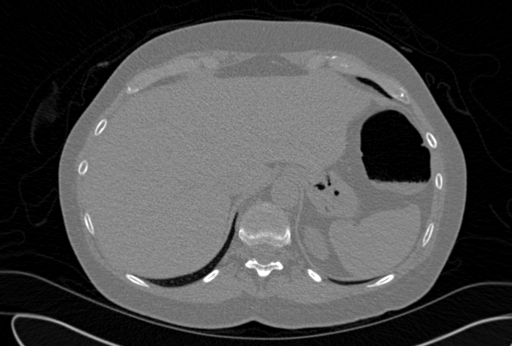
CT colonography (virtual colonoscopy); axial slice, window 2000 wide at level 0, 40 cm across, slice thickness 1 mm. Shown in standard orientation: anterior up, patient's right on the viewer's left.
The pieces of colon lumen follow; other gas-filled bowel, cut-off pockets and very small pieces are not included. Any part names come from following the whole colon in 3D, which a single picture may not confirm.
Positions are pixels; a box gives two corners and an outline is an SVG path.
Patient supine: fluid settles along the back wall.
Level: about 15 cm above the iliac crests. Colon lumen: one piece.
1. Splenic flexure, on the patient's left: x1=361 y1=110 x2=429 y2=193; 4.6 cm wide; fluid fills about 10%, untagged (20 HU), up to 12 mm deep, fluid at x1=373 y1=179 x2=425 y2=193.